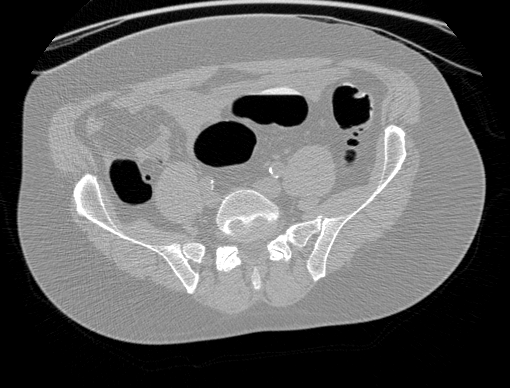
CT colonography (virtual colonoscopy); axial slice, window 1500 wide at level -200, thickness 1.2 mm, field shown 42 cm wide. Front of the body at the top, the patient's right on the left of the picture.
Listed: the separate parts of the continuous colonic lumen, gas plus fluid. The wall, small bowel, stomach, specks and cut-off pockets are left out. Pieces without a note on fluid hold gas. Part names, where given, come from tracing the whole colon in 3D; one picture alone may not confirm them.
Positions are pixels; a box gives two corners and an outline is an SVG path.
Patient prone (face down): fluid settles along the front wall.
The slice lies about 4 cm below the top of the iliac crests. The open lumen of the colon shows in 3 places.
Sigmoid colon, near the midline, at x1=194 y1=122 x2=255 y2=166: 3.5 cm wide. Sigmoid colon, near the midline, at x1=233 y1=88 x2=307 y2=125: 3.0 cm wide, fluid fills about 15%, tagged bright, near 380 HU, up to 7 mm deep, fluid at x1=244 y1=88 x2=299 y2=95. Sigmoid-descending junction, on the patient's left, at x1=333 y1=86 x2=369 y2=127: 2.3 cm wide, gas-filled; some tagged residue lies along the wall.
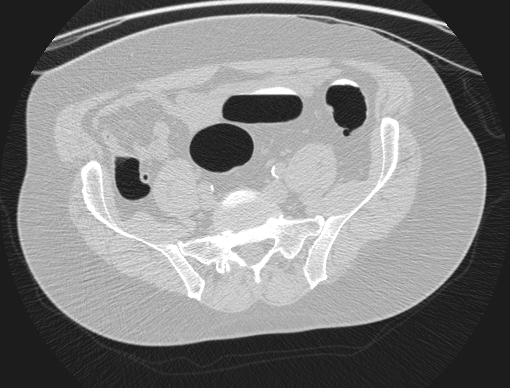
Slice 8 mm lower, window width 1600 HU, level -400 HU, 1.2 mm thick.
3 separate pieces of colon lumen.
Sigmoid colon, near the midline, at x1=190 y1=124 x2=252 y2=171: 3.8 cm wide. Sigmoid colon, near the midline, at x1=223 y1=87 x2=301 y2=122: 2.8 cm wide, fluid fills about 20%, tagged (410 HU), up to 7 mm deep, fluid at x1=232 y1=87 x2=295 y2=95. Sigmoid-descending junction, on the patient's left, at x1=326 y1=79 x2=365 y2=135: 2.6 cm wide, 10% of it is fluid, tagged bright, near 530 HU, up to 7 mm deep, fluid at x1=332 y1=79 x2=356 y2=87.
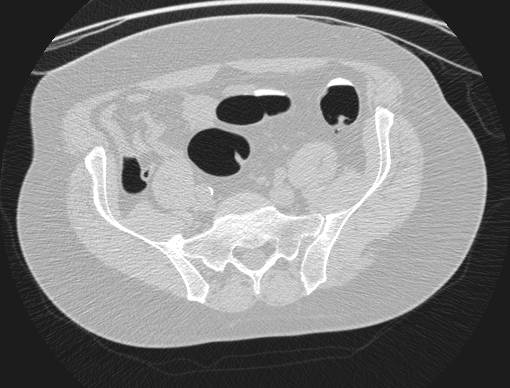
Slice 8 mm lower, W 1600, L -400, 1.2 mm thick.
Colon lumen: 3 pieces.
Sigmoid colon, on the patient's right, at x1=188 y1=129 x2=248 y2=175: 3.5 cm wide. Sigmoid colon, near the midline, at x1=217 y1=90 x2=289 y2=124: 2.5 cm wide, 10% of it is fluid, tagged (430 HU), up to 6 mm deep, fluid at x1=246 y1=90 x2=284 y2=96. Sigmoid colon, on the patient's left, at x1=321 y1=79 x2=357 y2=124: 2.5 cm wide, 10% of it is fluid, tagged bright, near 600 HU, up to 7 mm deep, fluid at x1=328 y1=79 x2=351 y2=87.